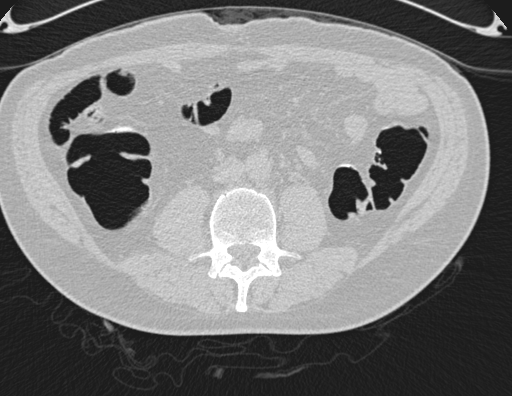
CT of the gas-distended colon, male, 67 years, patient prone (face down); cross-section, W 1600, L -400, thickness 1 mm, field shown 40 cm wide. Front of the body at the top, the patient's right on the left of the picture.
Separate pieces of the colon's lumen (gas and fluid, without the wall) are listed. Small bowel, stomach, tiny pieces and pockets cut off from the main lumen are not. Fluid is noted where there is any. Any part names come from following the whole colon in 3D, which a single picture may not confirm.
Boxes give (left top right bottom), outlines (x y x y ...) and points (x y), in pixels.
Height: about 2 cm above the iliac crests. The open lumen of the colon shows in 3 places.
Ascending colon near the cecum, on the patient's right, at (67 133 150 228): 4.6 cm wide, gas, with bright residue at its wall. Descending colon, on the patient's left, at (329 168 367 218): 2.1 cm wide, gas, with bright residue at its wall. Descending colon, on the patient's left, at outline (394 127 416 130 426 145 413 173 408 178 399 179 403 186 398 196 395 199 389 196 389 204 385 208 377 208 372 190 377 184 370 176 369 170 373 165 383 170 388 168 385 162 381 163 379 155 382 150 377 146 377 139 382 131): 3.2 cm wide.